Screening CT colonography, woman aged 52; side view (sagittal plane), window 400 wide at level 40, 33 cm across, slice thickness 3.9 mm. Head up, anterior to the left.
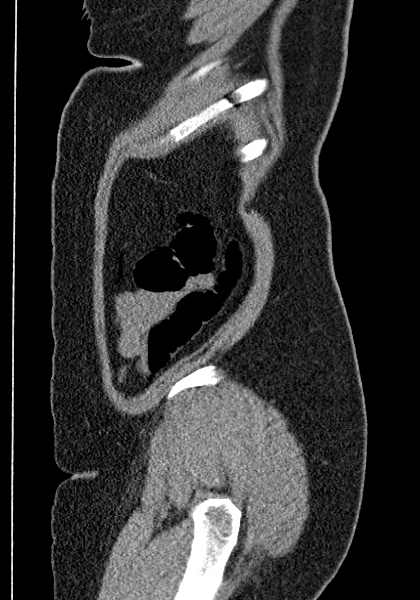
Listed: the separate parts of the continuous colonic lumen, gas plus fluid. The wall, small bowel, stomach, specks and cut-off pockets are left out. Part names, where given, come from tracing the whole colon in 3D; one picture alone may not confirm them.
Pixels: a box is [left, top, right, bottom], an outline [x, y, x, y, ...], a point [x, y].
Position: prone (face down), as the fluid layers on the front side.
The plane lies 14 cm left of the midline. 4 separate pieces of colon lumen.
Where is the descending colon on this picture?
Descending colon near the sigmoid colon, outline [191, 294, 212, 294, 220, 299, 214, 311, 206, 318, 200, 318, 197, 328, 184, 341, 166, 352, 167, 356, 161, 364, 153, 370, 149, 367, 144, 371, 138, 366, 140, 356, 134, 351, 136, 343, 149, 336, 153, 329, 170, 322, 178, 311, 179, 304], 2.2 cm wide, about 15% fluid, not tagged, about 50 HU, up to 13 mm deep, fluid at [134, 337, 150, 371]; [222, 253, 235, 287], 0.7 cm wide, no fluid.
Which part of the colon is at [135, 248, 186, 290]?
Transverse colon, 2.8 cm wide, gas-filled, no fluid.
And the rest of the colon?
Transverse colon, [174, 226, 214, 273], 2.6 cm wide, gas only.